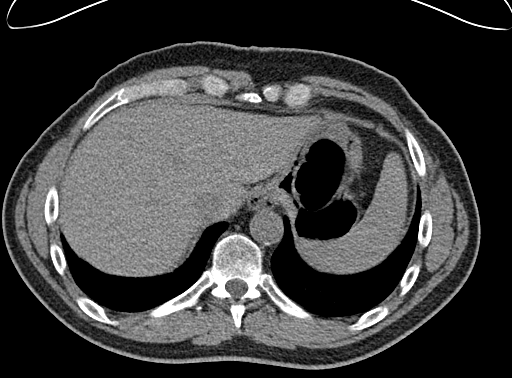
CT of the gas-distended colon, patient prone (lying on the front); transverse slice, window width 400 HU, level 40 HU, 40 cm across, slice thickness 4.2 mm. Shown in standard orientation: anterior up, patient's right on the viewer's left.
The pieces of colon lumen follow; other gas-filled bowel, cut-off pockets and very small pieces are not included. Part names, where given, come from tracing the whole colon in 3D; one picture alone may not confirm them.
Boxes give (left top right bottom), outlines (x y x y ...) and points (x y), in pixels.
Level: about 22 cm above the top of the iliac crests. The open lumen of the colon shows in one place.
Splenic flexure, on the patient's left, at outline (321 142 334 144 338 148 339 168 334 188 330 194 323 197 322 203 319 205 309 206 304 202 305 198 319 199 299 191 296 183 298 174 305 164 318 168 323 166 308 159 313 147): 2.3 cm wide, no fluid.